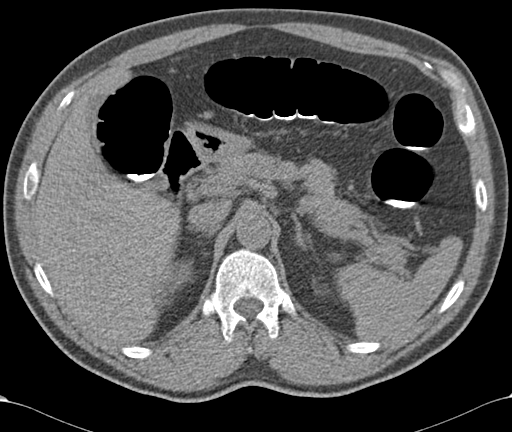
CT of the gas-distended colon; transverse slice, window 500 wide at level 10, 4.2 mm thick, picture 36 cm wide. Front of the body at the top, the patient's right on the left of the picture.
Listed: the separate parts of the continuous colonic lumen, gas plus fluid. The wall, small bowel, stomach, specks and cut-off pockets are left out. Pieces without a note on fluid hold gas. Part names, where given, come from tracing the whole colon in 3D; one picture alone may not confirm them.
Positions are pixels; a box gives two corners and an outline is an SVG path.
The fluid lies against the back wall of the bowel, so the patient is supine (face up).
The slice lies about 15 cm above the iliac crests. Colon lumen: 4 pieces.
1. Hepatic flexure, on the patient's right: x1=98 y1=78 x2=170 y2=180; 4.4 cm wide; under 5% fluid, tagged bright, near 980 HU, up to 6 mm deep, fluid at x1=126 y1=172 x2=153 y2=180.
2. Transverse colon, on the patient's left: x1=206 y1=58 x2=385 y2=121; 3.7 cm wide; under 5% fluid, tagged bright, near 490 HU, up to 6 mm deep, fluid at x1=275 y1=112 x2=317 y2=119.
3. Descending colon, on the patient's left: x1=373 y1=149 x2=430 y2=206; 3.7 cm wide; 10% of it is fluid, tagged (690 HU), up to 8 mm deep, fluid at x1=384 y1=196 x2=414 y2=206.
4. Transverse colon near the splenic flexure, on the patient's left: x1=394 y1=95 x2=441 y2=145; 3.1 cm wide; gas, with bright residue at its wall.